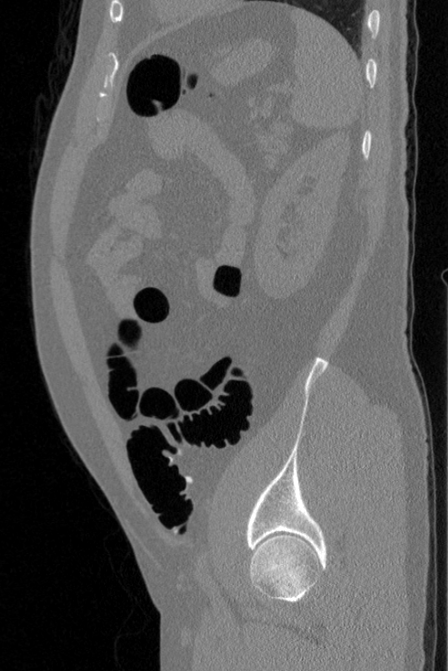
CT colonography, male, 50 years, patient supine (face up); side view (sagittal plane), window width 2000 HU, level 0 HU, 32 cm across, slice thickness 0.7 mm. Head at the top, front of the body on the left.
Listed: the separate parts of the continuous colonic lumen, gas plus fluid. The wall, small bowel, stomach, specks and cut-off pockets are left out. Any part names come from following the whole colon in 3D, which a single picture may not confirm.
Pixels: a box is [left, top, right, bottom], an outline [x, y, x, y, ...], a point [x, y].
The plane lies 8 cm left of the midline. Colon lumen: 3 pieces.
1. Left colic (splenic) flexure: [127, 55, 179, 115]; 3.0 cm wide; gas only.
2. Sigmoid colon: outline [141, 426, 156, 427, 166, 443, 175, 449, 173, 453, 163, 448, 160, 453, 168, 459, 168, 467, 176, 466, 177, 474, 184, 480, 184, 488, 178, 491, 178, 495, 184, 496, 183, 500, 189, 500, 191, 504, 186, 519, 170, 528, 160, 520, 162, 513, 156, 512, 154, 504, 147, 499, 129, 458, 128, 440]; 2.8 cm wide; gas, with bright residue at its wall.
3. Junction of the sigmoid and descending colon: outline [230, 381, 242, 381, 249, 387, 251, 406, 249, 414, 245, 416, 247, 427, 239, 430, 239, 437, 232, 444, 226, 437, 223, 439, 224, 445, 220, 447, 213, 443, 206, 445, 204, 440, 200, 440, 199, 445, 189, 442, 179, 423, 184, 422, 184, 416, 192, 422, 192, 415, 200, 415, 203, 409, 209, 415, 213, 413, 211, 407, 219, 412, 221, 406, 226, 405, 219, 397, 230, 395, 224, 390]; 2.1 cm wide; gas-filled, no fluid.